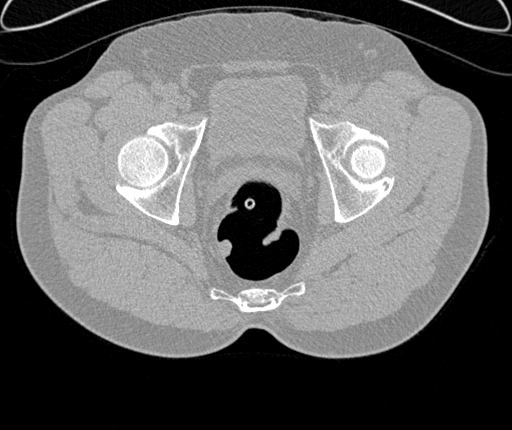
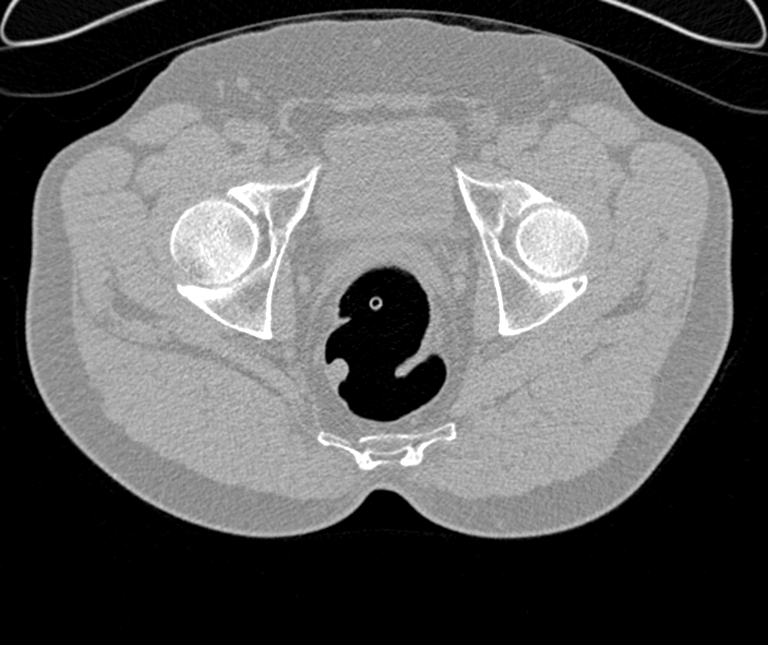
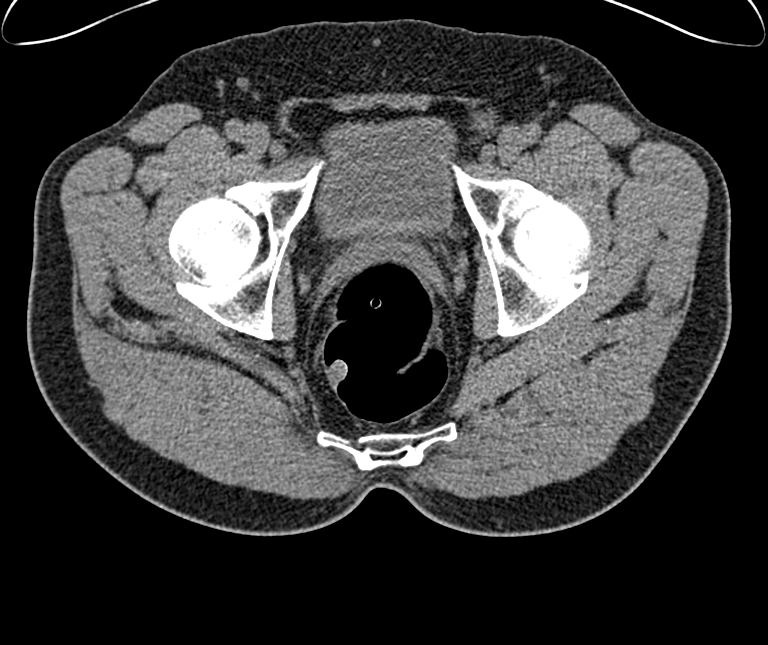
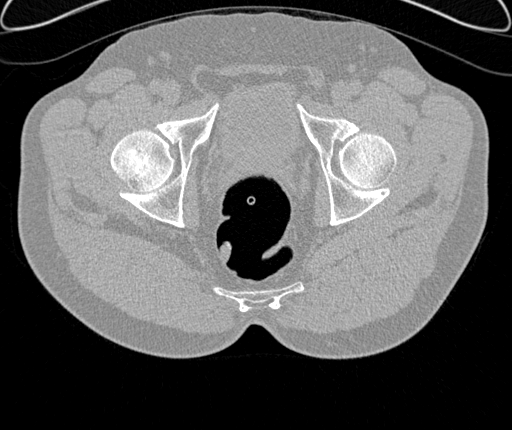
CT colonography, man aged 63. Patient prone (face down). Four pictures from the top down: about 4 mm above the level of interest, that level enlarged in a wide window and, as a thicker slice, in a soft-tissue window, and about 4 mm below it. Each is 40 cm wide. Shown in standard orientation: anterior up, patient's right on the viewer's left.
The slice lies about 13 cm below the iliac crests.
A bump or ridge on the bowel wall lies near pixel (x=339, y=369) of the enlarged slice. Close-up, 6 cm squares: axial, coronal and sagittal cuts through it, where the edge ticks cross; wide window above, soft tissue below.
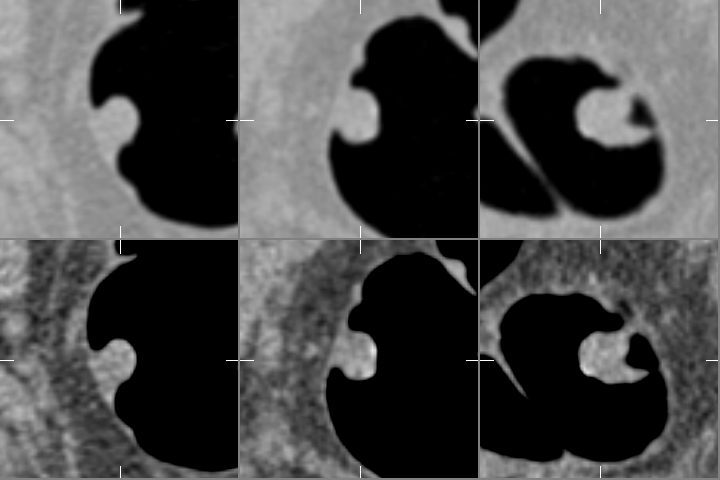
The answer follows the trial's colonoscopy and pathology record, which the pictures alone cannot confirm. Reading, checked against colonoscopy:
Polyp. One is recorded at this level. It was recorded as 20 mm, in the rectum.
Tissue type on record: tubulovillous adenoma.
Size from colonoscopy. By the record this matches C-RADS (2023) C3.